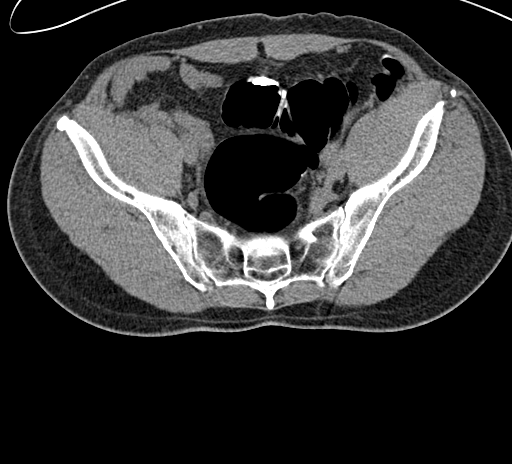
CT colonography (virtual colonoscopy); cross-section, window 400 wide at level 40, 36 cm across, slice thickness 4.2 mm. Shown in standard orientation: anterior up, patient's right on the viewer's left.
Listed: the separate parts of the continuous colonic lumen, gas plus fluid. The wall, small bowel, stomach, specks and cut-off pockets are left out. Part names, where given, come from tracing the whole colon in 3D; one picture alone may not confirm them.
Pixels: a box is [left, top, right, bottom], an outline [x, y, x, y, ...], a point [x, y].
Patient prone: fluid settles along the anterior wall.
The slice lies about 7 cm below the top of the iliac crests. The open lumen of the colon shows in 6 places.
Rectum near the sigmoid colon, across the midline, at [206, 137, 303, 227]: 4.2 cm wide, no fluid. Transverse colon, near the midline, at [223, 78, 279, 125]: 2.8 cm wide, fluid fills about 10%, tagged bright, near 2210 HU, up to 7 mm deep, fluid at [249, 78, 276, 87]. Transverse colon, near the midline, at [280, 110, 291, 132]: 0.6 cm wide, gas-filled, no fluid. Transverse colon, on the patient's left, at [290, 80, 347, 150]: 3.1 cm wide, gas-filled, no fluid. Sigmoid colon near the descending colon, on the patient's left, at [375, 76, 392, 97]: 1.0 cm wide, gas only. Sigmoid colon, on the patient's left, at [384, 59, 400, 74]: 0.7 cm wide, no fluid.